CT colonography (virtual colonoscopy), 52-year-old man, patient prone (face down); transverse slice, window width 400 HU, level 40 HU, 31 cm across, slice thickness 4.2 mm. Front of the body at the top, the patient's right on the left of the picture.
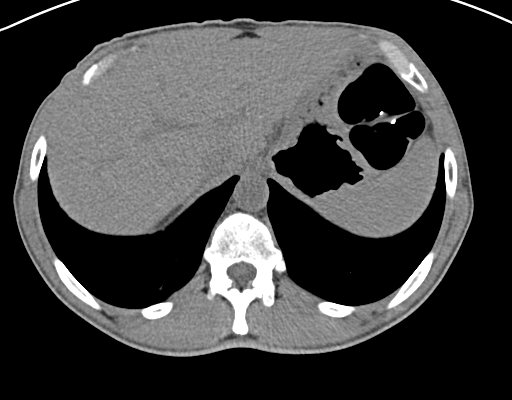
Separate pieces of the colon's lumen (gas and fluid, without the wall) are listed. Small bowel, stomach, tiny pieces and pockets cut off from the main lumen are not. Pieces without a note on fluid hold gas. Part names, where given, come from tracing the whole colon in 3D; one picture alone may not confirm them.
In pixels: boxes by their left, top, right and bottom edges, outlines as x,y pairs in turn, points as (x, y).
Level: about 16 cm above the iliac crests. Colon lumen: 2 pieces.
Splenic flexure, on the patient's left, at outline (375,66,383,66,393,74,412,100,413,106,404,110,380,109,373,117,362,115,354,122,345,120,339,109,343,93): 2.4 cm wide. Descending colon running into the splenic flexure, on the patient's left, at outline (413,113,421,116,422,128,413,137,407,133,402,134,406,142,404,149,399,158,387,167,377,167,372,164,351,138,352,131,357,127,376,135,380,131,377,125,395,125,398,120): 2.1 cm wide.